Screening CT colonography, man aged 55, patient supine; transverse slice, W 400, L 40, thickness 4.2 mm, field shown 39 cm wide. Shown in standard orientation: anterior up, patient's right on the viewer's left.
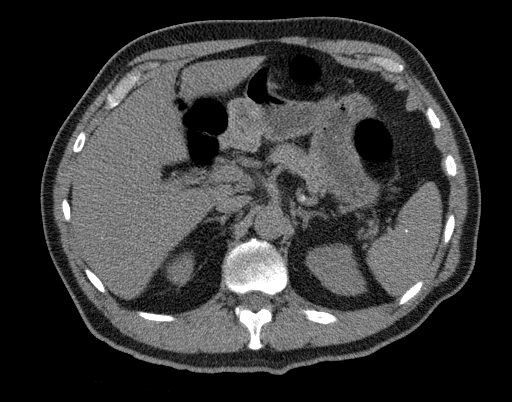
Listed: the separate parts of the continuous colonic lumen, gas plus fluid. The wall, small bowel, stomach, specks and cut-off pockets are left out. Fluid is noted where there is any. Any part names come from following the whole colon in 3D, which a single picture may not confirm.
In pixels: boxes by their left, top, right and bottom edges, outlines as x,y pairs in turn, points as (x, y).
Level: about 14 cm above the top of the iliac crests. Colon lumen: 4 pieces.
Right colic (hepatic) flexure, on the patient's right, at (l=195, t=139, r=211, b=155): 1.0 cm wide. Right colic (hepatic) flexure, on the patient's right, at (l=196, t=104, r=224, b=132): 1.9 cm wide. Transverse colon, on the patient's left, at (l=296, t=63, r=312, b=77): 1.0 cm wide. Left colic (splenic) flexure, on the patient's left, at (l=359, t=126, r=387, b=156): 2.0 cm wide.